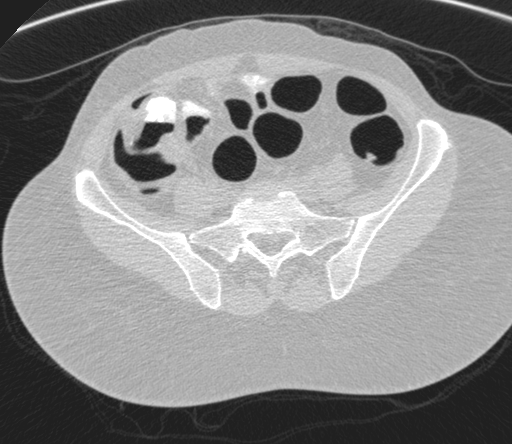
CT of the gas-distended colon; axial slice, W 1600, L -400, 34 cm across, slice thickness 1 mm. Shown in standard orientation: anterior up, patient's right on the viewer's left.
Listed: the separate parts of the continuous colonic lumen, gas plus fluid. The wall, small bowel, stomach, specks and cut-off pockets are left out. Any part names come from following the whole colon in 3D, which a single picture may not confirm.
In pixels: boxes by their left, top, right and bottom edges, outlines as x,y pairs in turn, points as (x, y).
The fluid lies against the front wall of the bowel, so the patient is prone.
Level: about 4 cm below the top of the iliac crests. Colon lumen: 7 pieces.
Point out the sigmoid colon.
Near the midline, (l=213, t=137, r=255, b=180), 2.7 cm wide, gas only; near the midline, (l=254, t=114, r=301, b=156), 2.5 cm wide, gas-filled, no fluid; on the patient's left, (l=272, t=76, r=320, b=111), 2.2 cm wide, no fluid; on the patient's left, (l=337, t=77, r=385, b=114), 2.2 cm wide, gas-filled, no fluid.
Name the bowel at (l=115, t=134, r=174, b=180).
Cecum near the ascending colon, 1.7 cm wide, no fluid.
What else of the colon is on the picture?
Cecum, on the patient's right, outline (159,96,166,97,174,102,174,122,172,123,172,129,163,132,152,145,139,148,137,143,142,137,146,125,145,118,147,115,148,102), 1.9 cm wide, about 60% fluid, tagged (1100 HU), up to 19 mm deep, fluid at (l=145, t=96, r=174, b=124).
Junction of the sigmoid and descending colon, on the patient's left, (l=351, t=116, r=402, b=163), 2.5 cm wide, no fluid.